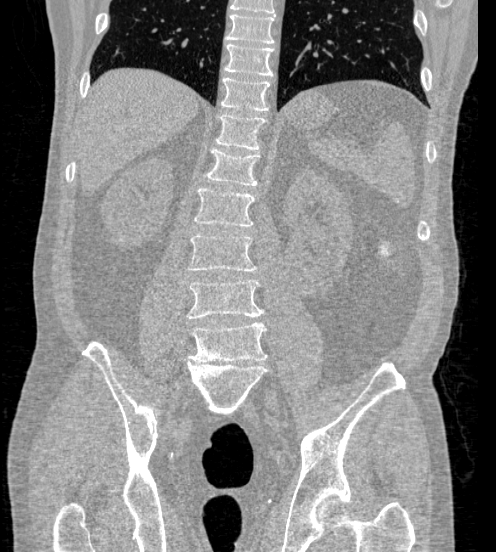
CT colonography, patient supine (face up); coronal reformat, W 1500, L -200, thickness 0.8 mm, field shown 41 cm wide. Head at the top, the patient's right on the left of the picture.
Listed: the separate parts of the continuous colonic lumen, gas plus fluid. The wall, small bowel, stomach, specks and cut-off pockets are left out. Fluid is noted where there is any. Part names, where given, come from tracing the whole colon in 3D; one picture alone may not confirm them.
Boxes give (left top right bottom), outlines (x y x y ...) and points (x y), in pixels.
2 separate pieces of colon lumen.
Rectum, near the midline, at (202 424 252 487): 3.9 cm wide. Rectum at (203 495 240 551): 2.9 cm wide.